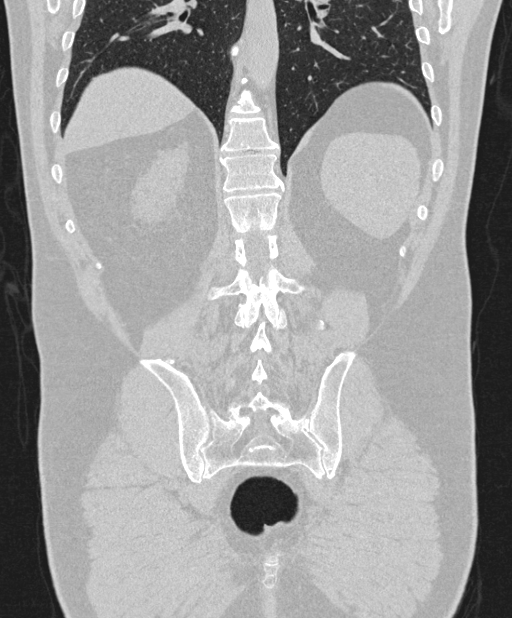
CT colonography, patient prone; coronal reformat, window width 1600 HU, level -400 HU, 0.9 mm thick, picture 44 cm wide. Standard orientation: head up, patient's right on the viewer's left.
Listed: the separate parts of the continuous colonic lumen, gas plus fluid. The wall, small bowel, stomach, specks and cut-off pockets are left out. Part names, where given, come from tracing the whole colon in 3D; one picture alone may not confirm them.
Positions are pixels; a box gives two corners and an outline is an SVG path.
Colon lumen: one piece.
1. Loop of colon, near the midline: x1=231 y1=477 x2=296 y2=533; 4.0 cm wide; filled with gas.